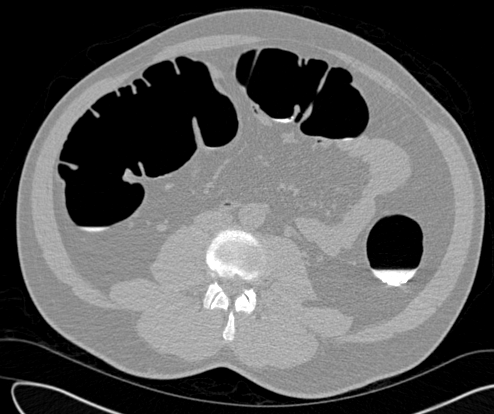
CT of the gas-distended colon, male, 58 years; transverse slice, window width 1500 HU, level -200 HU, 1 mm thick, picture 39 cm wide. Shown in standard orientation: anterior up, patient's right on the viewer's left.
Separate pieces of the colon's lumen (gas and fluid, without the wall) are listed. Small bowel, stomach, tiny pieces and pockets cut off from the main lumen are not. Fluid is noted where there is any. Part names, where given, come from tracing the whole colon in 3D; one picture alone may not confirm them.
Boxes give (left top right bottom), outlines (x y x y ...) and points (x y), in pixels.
The fluid lies against the posterior wall of the bowel, so the patient is supine (lying on the back).
The slice lies about 2 cm above the top of the iliac crests. Colon lumen: 3 pieces.
1. Stretch from the ascending colon to the cecum, on the patient's right: outline (178 57 206 67 213 87 227 97 235 111 234 136 221 145 205 144 193 115 191 127 196 147 189 158 176 169 156 176 147 175 140 160 136 163 140 175 126 167 121 179 143 189 138 206 105 229 82 229 69 214 66 181 58 169 59 164 74 171 79 167 60 159 72 127 87 110 99 118 92 106 105 95 114 92 119 97 119 89 127 86 135 95 137 87 133 82 139 79 150 87 143 73 155 64 169 61 179 75); 5.8 cm wide; under 5% fluid, tagged (410 HU), up to 5 mm deep, fluid at (81 226 107 231).
2. Transverse colon, on the patient's left: outline (264 49 296 55 299 67 303 59 304 65 310 59 325 62 327 67 315 90 317 94 332 68 346 70 351 76 349 84 367 109 363 130 342 141 303 132 301 124 312 113 312 101 297 121 301 112 298 103 287 117 273 117 264 111 236 76 243 54 254 50 250 76); 4.3 cm wide; gas-filled; some tagged residue lies along the wall.
3. Descending colon, on the patient's left: (367 215 422 285); 4.3 cm wide; about 20% fluid, tagged bright, near 800 HU, up to 15 mm deep, fluid at (372 267 415 285).
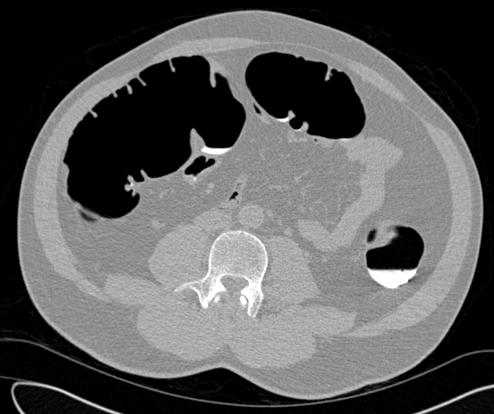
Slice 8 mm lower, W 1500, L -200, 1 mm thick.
3 separate pieces of colon lumen.
1. Stretch from the ascending colon to the cecum, on the patient's right: outline (193 56 207 62 210 86 216 87 218 74 242 106 244 120 230 148 205 152 204 139 192 127 190 154 175 170 149 176 141 168 138 181 126 176 123 188 138 200 120 216 101 215 72 198 64 159 78 124 88 113 96 118 92 109 111 94 117 98 117 90 125 87 132 94 131 80 146 86 140 76 145 69 167 61 174 73 173 58); 6.2 cm wide; a little fluid, tagged (630 HU), up to 7 mm deep, fluid at (204 145 230 153).
2. Transverse colon, on the patient's left: outline (275 52 325 64 325 81 333 75 333 69 345 74 362 106 364 120 360 130 337 141 334 137 309 133 306 120 294 128 290 124 296 116 292 109 284 117 269 113 249 88 246 70 257 56); 4.5 cm wide; gas, with bright residue at its wall.
3. Descending colon, on the patient's left: (367 227 422 287); 3.2 cm wide; 30% of it is fluid, tagged bright, near 880 HU, up to 16 mm deep, fluid at (369 267 415 287).
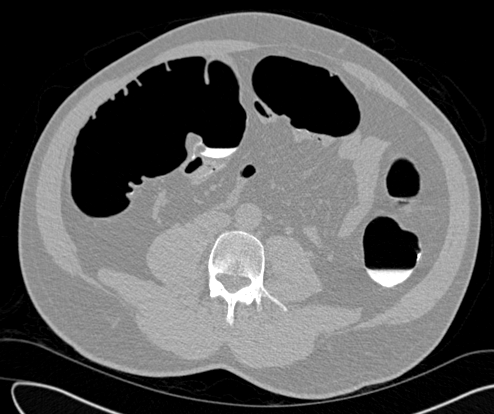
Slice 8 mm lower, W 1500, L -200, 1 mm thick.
Colon lumen: 4 pieces.
1. Stretch from the ascending colon to the cecum, on the patient's right: outline (190 57 204 59 202 76 206 85 210 83 208 68 213 61 232 71 238 86 237 99 245 113 236 149 222 157 206 156 203 138 189 131 184 138 185 158 166 173 151 177 142 174 140 183 129 180 131 190 124 193 128 203 122 210 107 216 84 212 73 198 71 179 74 147 81 129 120 90 126 96 129 83 134 81 140 87 142 83 137 77 148 69 163 63 169 72 169 61); 6.5 cm wide; under 5% fluid, tagged bright, near 650 HU, up to 10 mm deep, fluid at (205 145 236 157).
2. Transverse colon, on the patient's left: (252 56 359 136); 4.5 cm wide.
3. Descending colon, on the patient's left: (363 217 418 286); 4.0 cm wide; 20% of it is fluid, tagged bright, near 620 HU, up to 16 mm deep, fluid at (367 267 412 286).
4. Junction of the sigmoid and descending colon, on the patient's left: (387 160 418 196); 2.5 cm wide.